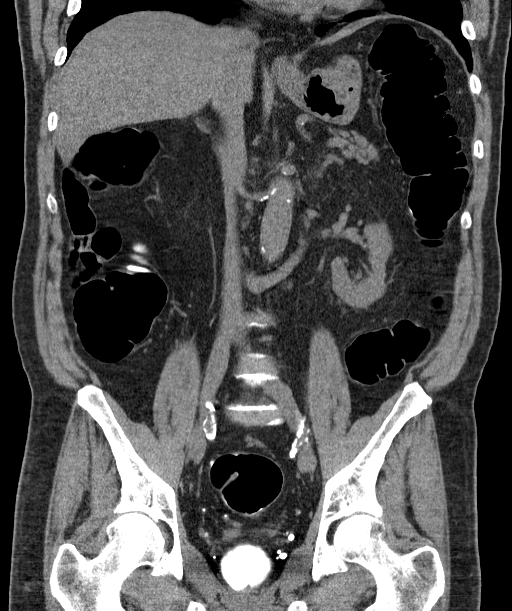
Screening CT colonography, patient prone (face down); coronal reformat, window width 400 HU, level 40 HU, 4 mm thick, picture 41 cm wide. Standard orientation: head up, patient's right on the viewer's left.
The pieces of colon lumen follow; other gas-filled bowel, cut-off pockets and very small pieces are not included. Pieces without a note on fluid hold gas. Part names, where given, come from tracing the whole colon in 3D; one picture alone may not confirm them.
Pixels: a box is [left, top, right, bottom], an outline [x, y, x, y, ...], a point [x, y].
The open lumen of the colon shows in 8 places.
| Part | Side | Place | Width | Content |
| --- | --- | --- | --- | --- |
| ascending colon | on the patient's right | [75, 273, 165, 359] | 3.9 cm | gas |
| right colic (hepatic) flexure | on the patient's right | [78, 130, 143, 183] | 3.0 cm | gas |
| ascending colon | on the patient's right | [126, 266, 145, 271] | 0.4 cm | filled with fluid, contrast-tagged, about 520 HU |
| transverse colon running into the right colic (hepatic) flexure | on the patient's right | [144, 135, 156, 156] | 0.9 cm | gas |
| rectosigmoid region | near the midline | [212, 456, 281, 511] | 3.4 cm | gas, with bright residue at its wall |
| rectum | near the midline | [222, 545, 269, 588] | 1.9 cm | fluid-filled, almost no gas, contrast-tagged, about 680 HU |
| descending colon | on the patient's left | outline [402, 321, 410, 323, 423, 333, 423, 344, 414, 356, 407, 359, 401, 355, 399, 361, 402, 364, 392, 372, 389, 370, 389, 363, 383, 361, 384, 373, 376, 370, 373, 373, 376, 379, 371, 382, 354, 376, 346, 358, 347, 351, 354, 342, 362, 335, 382, 330, 386, 330, 389, 336, 395, 339, 394, 327] | 2.9 cm | gas |
| descending colon running into the splenic flexure | on the patient's left | outline [398, 25, 408, 26, 421, 41, 414, 50, 416, 54, 431, 46, 432, 51, 425, 54, 431, 56, 427, 61, 436, 58, 442, 65, 444, 88, 431, 98, 445, 99, 447, 107, 440, 111, 440, 119, 452, 119, 455, 131, 446, 138, 456, 139, 459, 144, 453, 154, 462, 155, 464, 161, 450, 168, 453, 172, 465, 171, 466, 179, 459, 190, 458, 206, 438, 229, 418, 226, 425, 222, 410, 206, 412, 182, 436, 174, 412, 174, 404, 168, 383, 118, 386, 96, 381, 92, 391, 79, 387, 77, 395, 72, 388, 71, 381, 58, 370, 58, 380, 37] | 4.4 cm | gas |